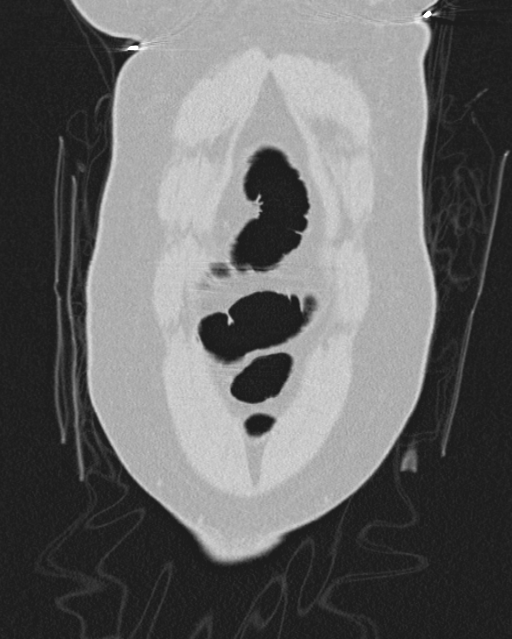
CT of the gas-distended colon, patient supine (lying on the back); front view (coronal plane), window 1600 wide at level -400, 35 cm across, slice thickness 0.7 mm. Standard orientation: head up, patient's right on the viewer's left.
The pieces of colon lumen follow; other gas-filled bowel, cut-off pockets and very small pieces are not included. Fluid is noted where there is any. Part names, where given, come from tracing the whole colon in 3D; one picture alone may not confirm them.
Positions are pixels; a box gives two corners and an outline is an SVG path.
The open lumen of the colon shows in 2 places.
| Part | Side | Place | Width |
| --- | --- | --- | --- |
| transverse colon | near the midline | outline M266 291L282 294L290 301L292 296L297 298L299 310L307 313L299 330L277 344L251 349L234 360L220 359L209 351L199 332L202 320L221 313L226 315L229 326L234 323L229 310L238 300Z | 3.8 cm |
| transverse colon near the hepatic flexure | near the midline | outline M266 149L280 152L296 171L308 207L302 215L305 227L294 230L300 235L297 245L262 268L265 270H258L249 263L234 262L233 253L243 229L263 211L261 194L250 199L245 183L257 152Z | 3.1 cm |